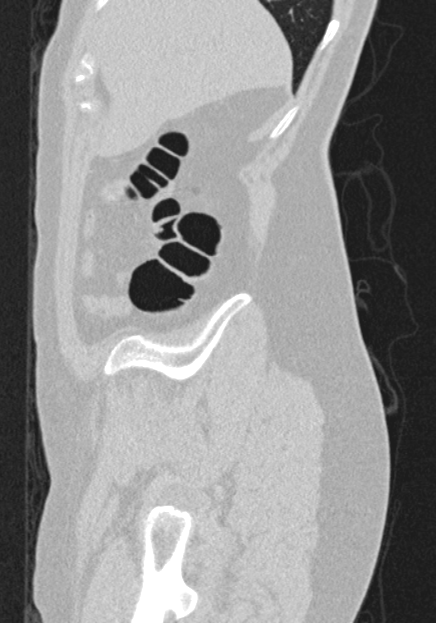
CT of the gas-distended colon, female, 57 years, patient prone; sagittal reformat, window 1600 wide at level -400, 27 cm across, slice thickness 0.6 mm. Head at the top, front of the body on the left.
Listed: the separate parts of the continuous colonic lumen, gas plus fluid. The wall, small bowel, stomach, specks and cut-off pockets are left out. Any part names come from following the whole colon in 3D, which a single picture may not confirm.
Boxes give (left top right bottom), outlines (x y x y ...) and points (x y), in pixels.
The plane lies 11 cm right of the midline. The open lumen of the colon shows in 6 places.
| Part | Place | Width | Content |
| --- | --- | --- | --- |
| cecum | (129 260 193 310) | 2.8 cm | gas only |
| transverse colon | outline (140 165 144 165 147 168 153 170 160 177 166 180 164 186 161 186 154 179 147 177 147 181 156 188 156 191 149 197 144 197 142 193 138 190 138 188 131 181 131 175 139 169) | 0.9 cm | gas only |
| transverse colon near the right colic (hepatic) flexure | outline (153 148 159 148 160 150 166 152 167 154 176 157 178 160 176 172 172 178 168 177 161 170 154 167 147 159) | 1.1 cm | gas only |
| transverse colon near the right colic (hepatic) flexure | (159 133 187 155) | 1.2 cm | no fluid |
| cecum near the ascending colon | outline (176 242 190 251 205 257 208 260 207 268 199 274 188 275 184 271 169 264 159 254 159 252 165 244) | 1.4 cm | filled with gas |
| cecum-ascending junction | (178 214 219 255) | 2.0 cm | filled with gas |